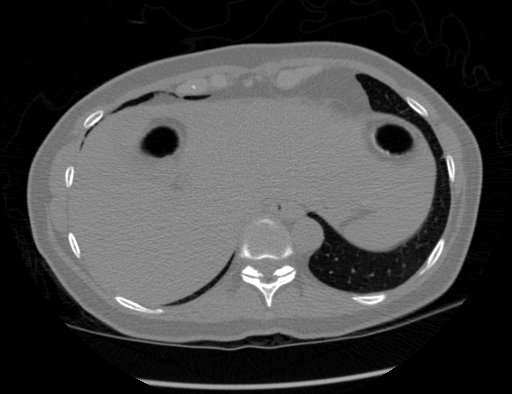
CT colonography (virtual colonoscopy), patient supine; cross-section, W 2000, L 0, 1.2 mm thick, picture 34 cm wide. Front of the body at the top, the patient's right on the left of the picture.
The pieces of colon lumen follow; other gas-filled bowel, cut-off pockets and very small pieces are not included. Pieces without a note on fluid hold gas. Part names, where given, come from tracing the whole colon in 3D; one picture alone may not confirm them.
Positions are pixels; a box gives two corners and an outline is an SVG path.
Level: about 20 cm above the iliac crests. 2 separate pieces of colon lumen.
1. Right colic (hepatic) flexure, on the patient's right: x1=143 y1=127 x2=176 y2=156; 1.8 cm wide.
2. Left colic (splenic) flexure, on the patient's left: x1=377 y1=125 x2=411 y2=152; 1.7 cm wide.